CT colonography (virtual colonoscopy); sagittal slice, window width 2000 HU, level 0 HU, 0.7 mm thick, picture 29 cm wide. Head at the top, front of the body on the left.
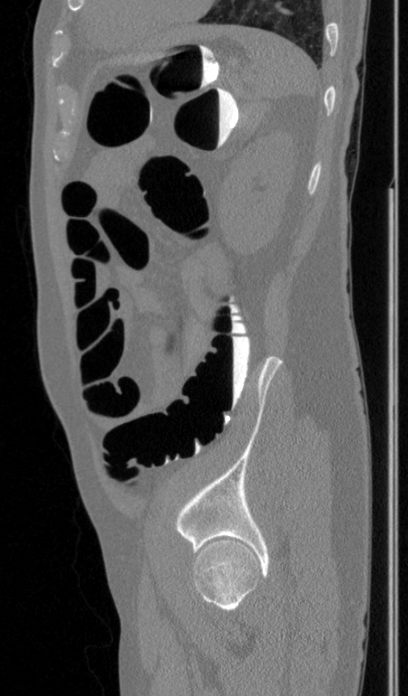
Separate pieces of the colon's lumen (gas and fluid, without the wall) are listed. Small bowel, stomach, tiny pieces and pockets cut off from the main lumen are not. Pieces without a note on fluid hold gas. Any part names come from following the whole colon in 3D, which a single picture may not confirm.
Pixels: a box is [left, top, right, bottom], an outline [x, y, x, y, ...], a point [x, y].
Patient supine (face up): fluid settles along the back wall.
The plane lies 9 cm left of the midline. 5 separate pieces of colon lumen.
| Part | Place | Width | Content |
| --- | --- | --- | --- |
| loop of colon | [88, 76, 153, 146] | 4.0 cm | under 5% fluid, tagged (260 HU), up to 4 mm deep, fluid at [148, 107, 153, 123] |
| loop of colon | outline [225, 316, 240, 318, 249, 357, 235, 405, 221, 412, 221, 431, 206, 443, 194, 437, 191, 456, 176, 452, 172, 459, 166, 453, 162, 463, 150, 466, 131, 457, 125, 468, 136, 473, 113, 477, 105, 459, 106, 435, 140, 417, 167, 416, 175, 401, 187, 405, 184, 385, 209, 352, 217, 353, 213, 340, 232, 335, 215, 328, 217, 318] | 3.4 cm | fluid fills about 15%, tagged (970 HU), up to 16 mm deep, fluid at [228, 316, 249, 407] |
| loop of colon | [139, 157, 207, 232] | 3.5 cm | gas |
| loop of colon | outline [200, 45, 212, 51, 217, 59, 219, 69, 215, 80, 192, 90, 172, 91, 170, 96, 160, 93, 157, 90, 156, 81, 151, 80, 153, 70, 157, 69, 154, 75, 156, 77, 172, 63, 173, 56, 191, 49, 191, 46] | 2.8 cm | about 35% fluid, contrast-tagged, about 920 HU, up to 20 mm deep, fluid at [192, 45, 219, 87] |
| loop of colon | [175, 88, 238, 149] | 3.7 cm | fluid fills about 40%, tagged bright, near 870 HU, up to 20 mm deep, fluid at [211, 88, 238, 147] |